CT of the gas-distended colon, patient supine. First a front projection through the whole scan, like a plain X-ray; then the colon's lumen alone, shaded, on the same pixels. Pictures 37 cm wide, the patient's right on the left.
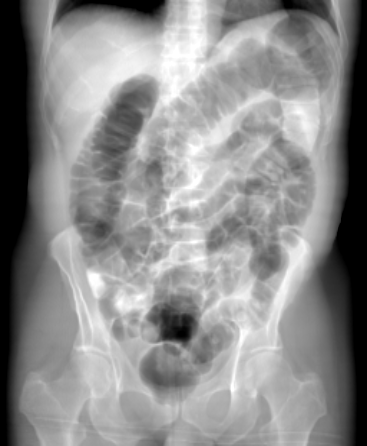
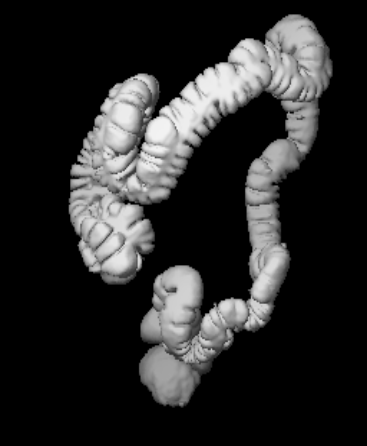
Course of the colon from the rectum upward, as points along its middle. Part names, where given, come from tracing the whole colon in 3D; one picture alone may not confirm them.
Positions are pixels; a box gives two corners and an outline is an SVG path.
Rectum: (x=163, y=398), (x=151, y=366), (x=184, y=357), (x=192, y=345).
Rectosigmoid region: (x=192, y=345), (x=162, y=330), (x=171, y=324).
Sigmoid colon: (x=171, y=324), (x=176, y=309), (x=174, y=278), (x=188, y=298), (x=175, y=330), (x=184, y=355), (x=213, y=346), (x=219, y=321), (x=253, y=317), (x=269, y=287), (x=279, y=262).
Junction of the sigmoid and descending colon: (x=279, y=262), (x=263, y=267), (x=267, y=241), (x=271, y=222).
Descending colon: (x=271, y=222), (x=264, y=183), (x=282, y=161), (x=304, y=134), (x=300, y=95), (x=293, y=57), (x=293, y=46).
Splenic flexure: (x=293, y=46), (x=294, y=31), (x=313, y=60).
Transverse colon: (x=313, y=60), (x=293, y=85), (x=263, y=65), (x=246, y=76), (x=214, y=93), (x=186, y=123), (x=164, y=153), (x=152, y=182), (x=123, y=172), (x=114, y=138), (x=120, y=121).
Right colic (hepatic) flexure: (x=120, y=121), (x=133, y=94), (x=127, y=111).
Ascending colon: (x=127, y=111), (x=107, y=143), (x=92, y=178), (x=89, y=217).
Upper cecum or lowest ascending colon: (x=89, y=217), (x=104, y=229).
Cecum: (x=104, y=229), (x=118, y=251), (x=117, y=255).
The colon measures 163 cm along its middle. Lumen volume: 1,630 mL gas, 190 mL fluid. Most fluid lies in the descending colon (110 mL). Widest in the cecum, 3.5 cm. The splenic flexure is 19 cm and the hepatic flexure 13 cm above the iliac crests.